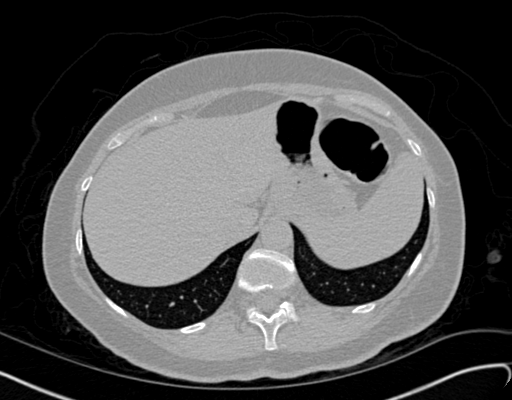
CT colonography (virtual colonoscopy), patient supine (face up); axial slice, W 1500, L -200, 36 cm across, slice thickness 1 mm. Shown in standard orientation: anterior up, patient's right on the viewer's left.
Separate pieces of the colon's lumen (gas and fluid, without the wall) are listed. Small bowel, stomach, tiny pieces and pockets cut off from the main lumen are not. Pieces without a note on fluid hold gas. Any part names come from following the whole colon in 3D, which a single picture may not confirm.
Positions are pixels; a box gives two corners and an outline is an SVG path.
Height: about 16 cm above the top of the iliac crests. The open lumen of the colon shows in one place.
1. Loop of colon, on the patient's left: x1=320 y1=119 x2=387 y2=181; 3.2 cm wide.